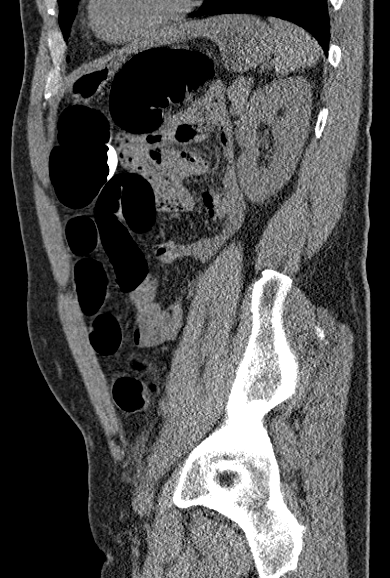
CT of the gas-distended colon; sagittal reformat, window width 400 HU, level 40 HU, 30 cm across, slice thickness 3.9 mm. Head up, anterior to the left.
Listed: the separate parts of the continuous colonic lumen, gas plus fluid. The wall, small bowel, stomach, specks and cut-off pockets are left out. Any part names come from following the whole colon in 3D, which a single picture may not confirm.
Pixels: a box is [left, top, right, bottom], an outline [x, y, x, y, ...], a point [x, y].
Patient supine (lying on the back): fluid settles along the posterior wall.
The plane lies 8 cm left of the midline. Colon lumen: 6 pieces.
Transverse colon at [50, 108, 116, 207]: 3.4 cm wide, about 5% fluid, contrast-tagged, about 1010 HU, up to 9 mm deep, fluid at [106, 146, 116, 177]. Sigmoid colon at [67, 218, 95, 253]: 2.2 cm wide, filled with gas. Sigmoid colon at [76, 260, 104, 313]: 2.0 cm wide, gas only. Sigmoid colon at [91, 317, 119, 353]: 1.9 cm wide, gas-filled, no fluid. Descending colon at outline [170, 50, 200, 56, 208, 71, 195, 85, 184, 81, 179, 99, 173, 99, 167, 92, 165, 105, 147, 107, 160, 114, 154, 127, 135, 131, 122, 126, 110, 108, 115, 80, 137, 55]: 3.8 cm wide, filled with gas. Sigmoid colon at [114, 378, 141, 410]: 1.9 cm wide, gas-filled, no fluid.